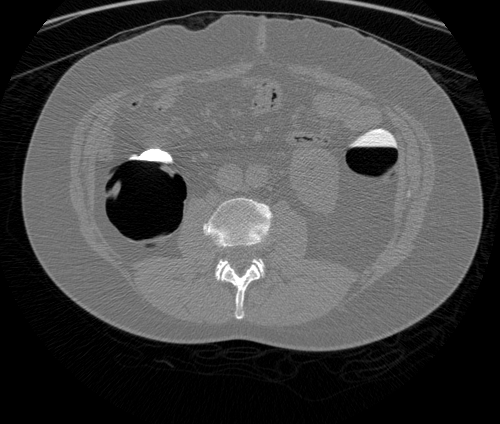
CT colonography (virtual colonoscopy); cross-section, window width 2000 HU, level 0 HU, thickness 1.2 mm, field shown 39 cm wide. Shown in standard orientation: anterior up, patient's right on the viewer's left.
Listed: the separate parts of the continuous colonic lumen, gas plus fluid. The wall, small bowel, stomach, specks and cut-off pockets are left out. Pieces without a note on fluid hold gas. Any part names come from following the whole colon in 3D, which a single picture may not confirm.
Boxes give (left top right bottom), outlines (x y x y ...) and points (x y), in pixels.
Position: prone (face down), as the fluid layers on the front side.
Level: about 5 cm above the iliac crests. The open lumen of the colon shows in 2 places.
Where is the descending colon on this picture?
On the patient's left, (346 128 396 175), 3.2 cm wide, fluid fills about 35%, contrast-tagged, about 760 HU, up to 16 mm deep, fluid at (350 128 396 148).
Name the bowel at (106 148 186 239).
Ascending colon, 5.0 cm wide, about 10% fluid, tagged bright, near 2030 HU, up to 13 mm deep, fluid at (130 148 171 163).